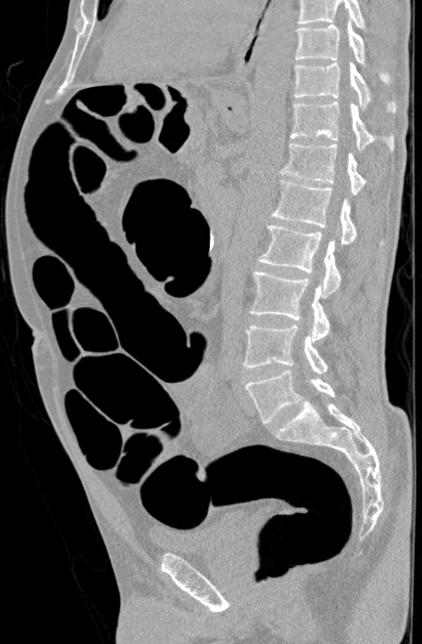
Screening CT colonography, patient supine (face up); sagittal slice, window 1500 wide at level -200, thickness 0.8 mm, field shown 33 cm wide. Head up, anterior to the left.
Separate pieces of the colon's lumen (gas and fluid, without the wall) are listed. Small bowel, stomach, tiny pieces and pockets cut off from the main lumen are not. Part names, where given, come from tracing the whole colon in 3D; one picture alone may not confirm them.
Boxes give (left top right bottom), outlines (x y x y ...) and points (x y), in pixels.
The plane lies in the midline. Colon lumen: 5 pieces.
| Part | Place | Width | Content |
| --- | --- | --- | --- |
| colon | outline (56 123 73 139 67 149 67 167 77 194 94 213 108 240 122 251 143 290 176 319 185 334 186 347 191 347 193 333 204 339 201 359 188 377 165 381 128 352 101 301 80 282 74 268 39 239 31 226 25 191 33 148 41 134) | 4.5 cm | gas-filled, no fluid |
| colon | outline (117 353 138 364 171 399 178 412 179 428 175 435 162 429 171 420 146 428 132 426 133 418 116 422 77 386 74 369 83 357) | 4.5 cm | gas only |
| colon | outline (142 433 146 437 155 437 160 443 161 449 150 460 150 465 136 482 121 480 117 477 117 471 122 458 127 454 126 451 124 452 125 444 133 435) | 2.2 cm | filled with gas |
| colon | (123 179 210 296) | 5.6 cm | gas, with bright residue at its wall |
| colon | outline (253 445 314 459 340 477 350 508 355 510 357 525 337 553 323 560 295 564 282 574 257 580 256 572 261 565 260 533 264 526 276 515 306 514 307 508 275 497 214 505 211 497 198 524 178 528 156 518 144 506 142 485 159 466 174 457 195 462 194 475 204 482 210 464) | 4.5 cm | under 5% fluid, untagged (0 HU), up to 5 mm deep, fluid at (351 509 357 530) |